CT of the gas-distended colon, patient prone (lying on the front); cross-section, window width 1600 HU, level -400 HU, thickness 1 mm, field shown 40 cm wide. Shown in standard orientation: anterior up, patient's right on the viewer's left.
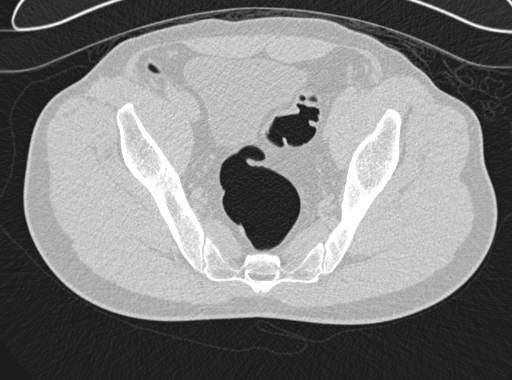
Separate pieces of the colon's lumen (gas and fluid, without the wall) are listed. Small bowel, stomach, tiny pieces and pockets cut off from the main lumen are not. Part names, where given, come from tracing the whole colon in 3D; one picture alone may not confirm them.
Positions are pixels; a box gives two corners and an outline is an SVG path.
The slice lies about 9 cm below the iliac crests. The open lumen of the colon shows in 2 places.
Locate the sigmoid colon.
Sigmoid colon near the rectum, near the midline, outline M248 146L257 148L263 158L246 157L245 162L287 180L299 199L293 224L269 248L255 247L242 223L235 222L223 204L222 165Z, 4.9 cm wide, gas only; on the patient's left, outline M298 104L318 110L316 120H307L308 125L315 129L313 135L307 141L297 145L288 143L285 136L281 137L282 145L272 141L268 135L275 118L297 115L300 112Z, 2.1 cm wide, filled with gas.